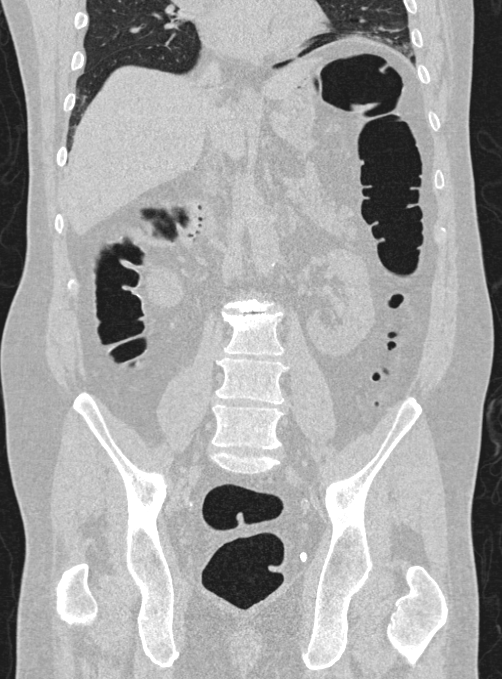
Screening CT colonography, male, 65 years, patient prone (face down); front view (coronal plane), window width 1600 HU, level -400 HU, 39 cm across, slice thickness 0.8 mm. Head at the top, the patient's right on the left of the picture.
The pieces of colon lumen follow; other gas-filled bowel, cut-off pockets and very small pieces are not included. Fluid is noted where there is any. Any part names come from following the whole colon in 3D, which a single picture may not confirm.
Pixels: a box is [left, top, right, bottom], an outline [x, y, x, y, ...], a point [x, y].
Colon lumen: 8 pieces.
1. Ascending colon, on the patient's right: [96, 243, 143, 343]; 3.2 cm wide.
2. Ascending colon, on the patient's right: outline [136, 339, 144, 340, 145, 345, 143, 350, 140, 353, 126, 359, 125, 361, 115, 361, 115, 357, 111, 353, 112, 350, 119, 345]; 1.2 cm wide.
3. Ascending colon near the right colic (hepatic) flexure, on the patient's right: outline [146, 210, 153, 210, 155, 211, 156, 215, 158, 214, 158, 212, 160, 213, 163, 211, 166, 214, 165, 215, 171, 219, 174, 225, 174, 236, 165, 236, 156, 225, 158, 221, 163, 226, 167, 226, 169, 224, 168, 222, 165, 222, 162, 218, 159, 217, 159, 215, 152, 217, 146, 216, 144, 214, 144, 211]; 0.8 cm wide.
4. Rectum, near the midline: [202, 534, 283, 608]; 4.6 cm wide.
5. Sigmoid colon near the rectum, near the midline: [203, 484, 282, 528]; 2.7 cm wide.
6. Left colic (splenic) flexure, on the patient's left: [321, 54, 401, 116]; 3.5 cm wide.
7. Descending colon, on the patient's left: [359, 115, 422, 273]; 4.3 cm wide.
8. Descending colon, on the patient's left: [389, 295, 402, 307]; 0.7 cm wide.